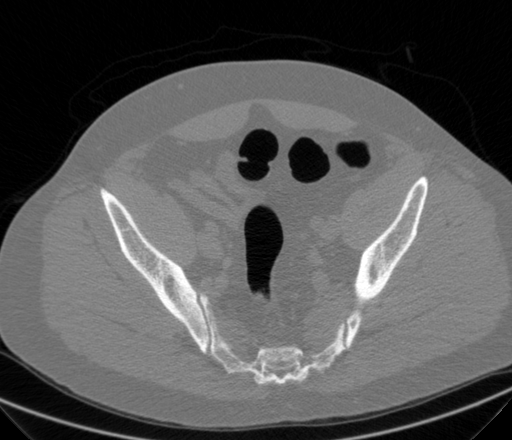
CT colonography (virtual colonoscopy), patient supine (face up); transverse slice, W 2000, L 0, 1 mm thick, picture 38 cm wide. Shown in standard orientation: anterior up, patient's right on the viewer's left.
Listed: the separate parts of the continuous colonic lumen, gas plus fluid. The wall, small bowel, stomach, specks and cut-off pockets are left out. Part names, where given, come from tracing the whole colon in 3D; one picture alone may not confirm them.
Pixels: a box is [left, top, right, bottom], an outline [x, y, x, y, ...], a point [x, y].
The slice lies about 10 cm below the top of the iliac crests. The open lumen of the colon shows in 4 places.
| Part | Side | Place | Width | Content |
| --- | --- | --- | --- | --- |
| sigmoid colon | near the midline | [238, 130, 277, 179] | 2.4 cm | gas-filled, no fluid |
| upper rectum or lowest sigmoid colon | near the midline | [245, 207, 282, 290] | 2.6 cm | gas only |
| sigmoid colon | on the patient's left | [289, 138, 328, 181] | 2.6 cm | gas only |
| sigmoid colon | on the patient's left | [338, 143, 368, 165] | 1.7 cm | filled with gas |